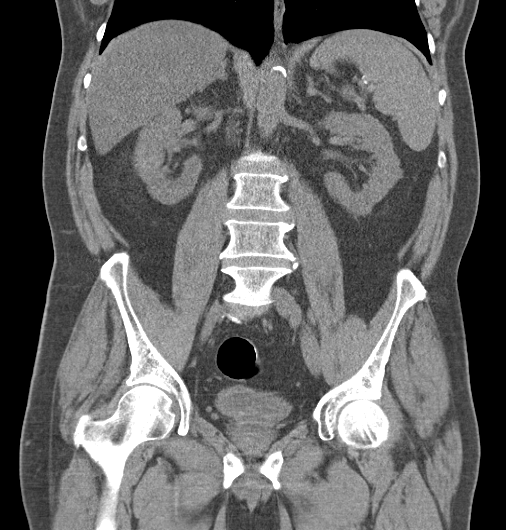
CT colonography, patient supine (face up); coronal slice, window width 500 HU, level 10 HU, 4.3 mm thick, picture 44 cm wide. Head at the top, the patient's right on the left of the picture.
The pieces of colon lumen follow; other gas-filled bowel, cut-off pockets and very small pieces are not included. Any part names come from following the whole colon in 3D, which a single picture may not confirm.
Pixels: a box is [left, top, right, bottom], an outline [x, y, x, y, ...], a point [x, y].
The open lumen of the colon shows in one place.
| Part | Side | Place | Width | Content |
| --- | --- | --- | --- | --- |
| rectosigmoid region | near the midline | [218, 338, 254, 377] | 3.1 cm | no fluid |